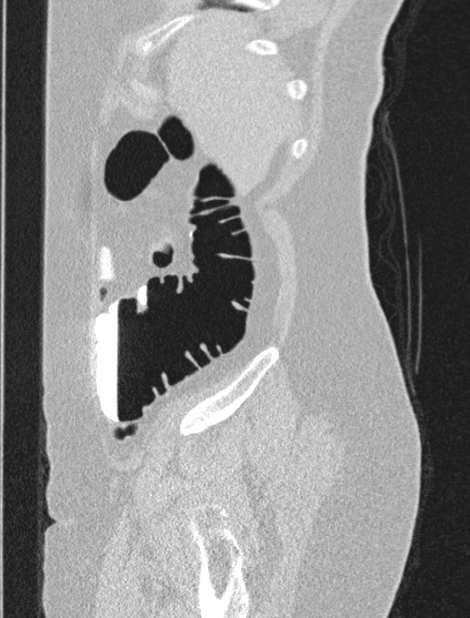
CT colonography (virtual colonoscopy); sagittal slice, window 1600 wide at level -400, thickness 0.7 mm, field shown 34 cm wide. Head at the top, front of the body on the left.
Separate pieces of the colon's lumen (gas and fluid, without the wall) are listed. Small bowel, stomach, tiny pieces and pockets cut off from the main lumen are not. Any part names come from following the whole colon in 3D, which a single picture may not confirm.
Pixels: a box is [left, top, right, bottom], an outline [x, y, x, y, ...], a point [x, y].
Position: prone (face down), as the fluid layers on the anterior side.
The plane lies 14 cm right of the midline. The open lumen of the colon shows in 5 places.
| Part | Place | Width | Content |
| --- | --- | --- | --- |
| colonic loop | outline [231, 206, 238, 213, 217, 222, 239, 219, 242, 228, 230, 234, 246, 233, 250, 255, 216, 254, 251, 264, 251, 294, 243, 297, 247, 307, 230, 301, 245, 312, 240, 339, 226, 352, 216, 343, 216, 356, 201, 342, 209, 359, 202, 366, 185, 350, 196, 370, 172, 384, 162, 371, 165, 391, 152, 385, 153, 400, 141, 406, 140, 416, 114, 421, 97, 392, 96, 318, 116, 301, 132, 298, 136, 314, 147, 313, 138, 291, 153, 277, 163, 284, 165, 276, 176, 276, 180, 294, 183, 276, 192, 283, 199, 272, 192, 217] | 5.2 cm | 15% of it is fluid, tagged bright, near 1290 HU, up to 19 mm deep, fluid at [138, 285, 148, 304] and [95, 300, 121, 421] |
| colonic loop | [105, 131, 168, 200] | 3.5 cm | gas-filled, no fluid |
| colonic loop | [159, 118, 192, 159] | 1.8 cm | gas-filled, no fluid |
| colonic loop | [191, 200, 227, 213] | 0.7 cm | gas only |
| colonic loop | [195, 165, 233, 198] | 1.8 cm | gas only |